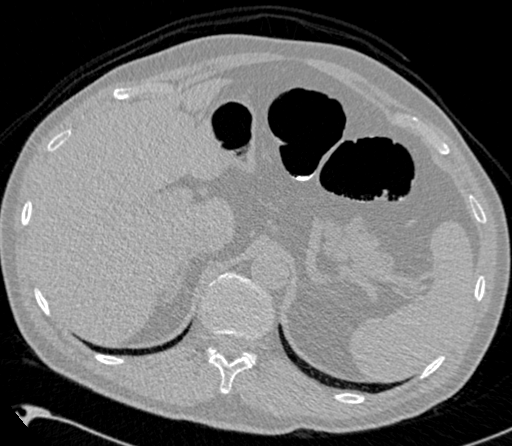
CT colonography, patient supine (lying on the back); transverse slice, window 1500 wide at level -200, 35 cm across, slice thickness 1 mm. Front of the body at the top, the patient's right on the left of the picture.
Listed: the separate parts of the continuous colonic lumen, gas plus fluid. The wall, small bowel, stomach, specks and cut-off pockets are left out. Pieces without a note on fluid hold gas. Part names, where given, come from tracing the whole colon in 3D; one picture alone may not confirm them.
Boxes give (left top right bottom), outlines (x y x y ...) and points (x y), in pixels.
Level: about 18 cm above the top of the iliac crests. 2 separate pieces of colon lumen.
| Part | Side | Place | Width | Content |
| --- | --- | --- | --- | --- |
| left colic (splenic) flexure running into the transverse colon | on the patient's left | (268 88 345 180) | 4.2 cm | a little fluid, contrast-tagged, about 780 HU, up to 5 mm deep, fluid at (294 173 312 180) |
| descending colon running into the left colic (splenic) flexure | on the patient's left | (320 137 413 202) | 3.8 cm | gas |